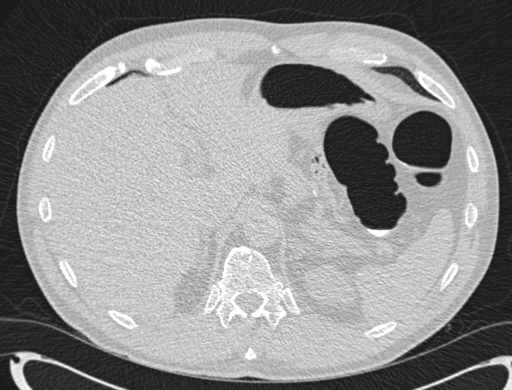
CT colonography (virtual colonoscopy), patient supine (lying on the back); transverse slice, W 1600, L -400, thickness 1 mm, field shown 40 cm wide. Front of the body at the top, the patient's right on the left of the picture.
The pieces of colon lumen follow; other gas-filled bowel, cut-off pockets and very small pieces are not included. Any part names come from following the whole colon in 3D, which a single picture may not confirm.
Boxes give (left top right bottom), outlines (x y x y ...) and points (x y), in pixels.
Level: about 15 cm above the iliac crests. The open lumen of the colon shows in 3 places.
Descending colon near the left colic (splenic) flexure, on the patient's left, at outline (350 116 376 131 375 141 387 152 384 163 394 169 392 179 397 187 393 194 400 193 405 199 405 208 395 224 382 235 370 232 355 214 348 187 336 177 324 150 331 123): 4.2 cm wide, under 5% fluid, tagged bright, near 720 HU, up to 6 mm deep, fluid at (368 228 390 235). Transverse colon near the left colic (splenic) flexure, on the patient's left, at (393 111 451 167): 4.2 cm wide, filled with gas. Left colic (splenic) flexure, on the patient's left, at (416 173 440 185): 1.1 cm wide, filled with gas.